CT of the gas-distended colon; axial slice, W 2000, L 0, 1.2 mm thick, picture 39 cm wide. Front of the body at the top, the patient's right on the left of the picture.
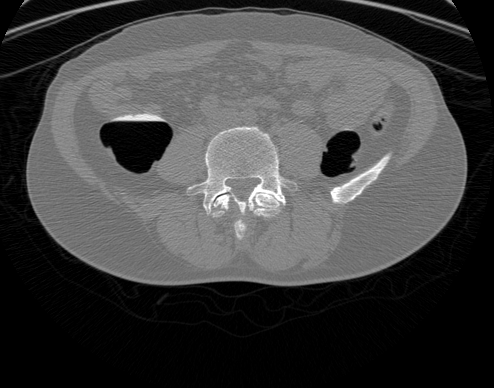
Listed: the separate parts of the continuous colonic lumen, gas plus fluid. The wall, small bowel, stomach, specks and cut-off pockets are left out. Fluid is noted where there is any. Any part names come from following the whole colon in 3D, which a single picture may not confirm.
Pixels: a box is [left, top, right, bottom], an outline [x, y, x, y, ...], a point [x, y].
Position: prone (lying on the front), as the fluid layers on the front side.
The slice lies at the top of the iliac crests. Colon lumen: 2 pieces.
1. Colonic loop, on the patient's right: [100, 114, 171, 172]; 4.0 cm wide; about 10% fluid, contrast-tagged, about 740 HU, up to 7 mm deep, fluid at [108, 114, 165, 122].
2. Colonic loop, on the patient's left: [321, 131, 359, 176]; 2.0 cm wide.